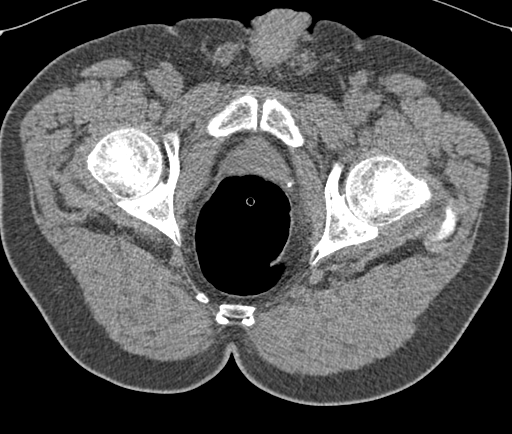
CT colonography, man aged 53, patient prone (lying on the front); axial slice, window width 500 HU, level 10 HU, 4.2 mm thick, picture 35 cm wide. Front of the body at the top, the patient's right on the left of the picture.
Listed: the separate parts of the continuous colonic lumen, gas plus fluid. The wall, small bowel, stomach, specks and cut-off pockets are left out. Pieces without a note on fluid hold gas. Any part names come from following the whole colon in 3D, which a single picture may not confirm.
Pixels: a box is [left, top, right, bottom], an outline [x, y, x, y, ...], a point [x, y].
The slice lies about 15 cm below the top of the iliac crests. One piece of colon lumen.
1. Rectum, near the midline: [197, 177, 288, 294]; 5.7 cm wide.